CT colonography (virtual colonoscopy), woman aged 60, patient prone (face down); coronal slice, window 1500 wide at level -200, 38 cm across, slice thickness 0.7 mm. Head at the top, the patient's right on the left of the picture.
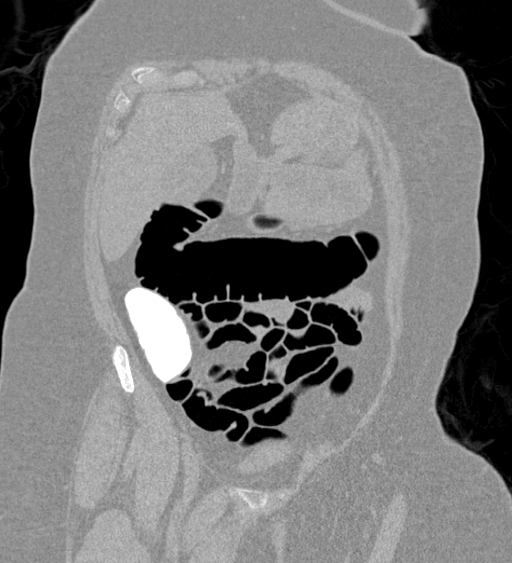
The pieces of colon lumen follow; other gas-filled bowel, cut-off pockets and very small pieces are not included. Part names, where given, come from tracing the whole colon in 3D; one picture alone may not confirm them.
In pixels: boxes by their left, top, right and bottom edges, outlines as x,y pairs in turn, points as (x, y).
The open lumen of the colon shows in 4 places.
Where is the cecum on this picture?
On the patient's right, outline (132,292,148,292,162,297,184,324,191,355,185,367,172,379,163,381,156,376,139,342,125,302), 3.6 cm wide, filled with fluid, tagged bright, near 730 HU.
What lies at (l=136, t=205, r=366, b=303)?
Transverse colon, 4.2 cm wide, gas-filled, no fluid.
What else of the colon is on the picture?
Transverse colon near the hepatic flexure, near the midline, (l=196, t=202, r=220, b=217), 1.1 cm wide, no fluid.
Transverse colon, on the patient's left, outline (360,233,369,234,376,239,377,249,375,255,370,259,366,255,356,236), 1.2 cm wide, filled with gas.